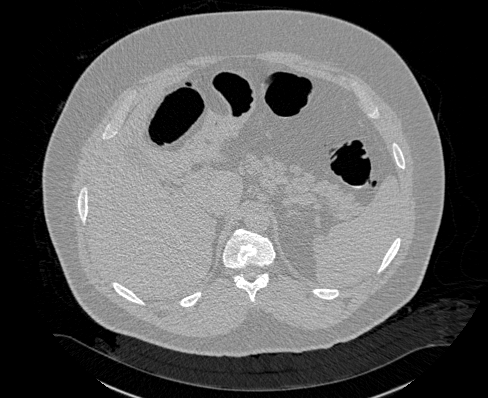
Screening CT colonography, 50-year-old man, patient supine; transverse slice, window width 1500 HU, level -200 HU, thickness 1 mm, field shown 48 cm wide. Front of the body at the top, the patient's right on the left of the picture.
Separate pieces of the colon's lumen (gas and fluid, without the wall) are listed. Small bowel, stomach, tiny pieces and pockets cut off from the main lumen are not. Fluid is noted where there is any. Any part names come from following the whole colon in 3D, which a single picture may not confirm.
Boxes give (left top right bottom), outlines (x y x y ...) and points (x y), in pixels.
The slice lies about 15 cm above the top of the iliac crests. Colon lumen: 3 pieces.
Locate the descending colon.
On the patient's left, outline (356 140 361 143 360 148 364 151 359 157 362 159 367 158 370 167 368 177 360 188 352 187 350 183 343 179 340 174 337 174 331 167 331 164 338 156 335 153 345 144 350 146 352 142), 2.7 cm wide.
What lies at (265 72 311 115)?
Transverse colon, 3.7 cm wide.
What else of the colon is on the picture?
Hepatic flexure, on the patient's right, outline (180 88 189 88 197 92 202 100 202 110 182 134 170 142 163 141 158 144 149 133 151 121 165 97), 3.5 cm wide.
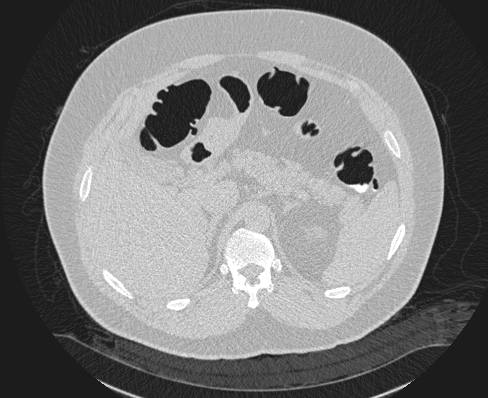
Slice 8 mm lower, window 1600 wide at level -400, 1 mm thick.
Colon lumen: 3 pieces.
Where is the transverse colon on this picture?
On the patient's left, outline (275 67 279 71 293 74 298 85 301 78 308 83 305 101 295 114 281 114 279 111 282 108 279 105 270 106 266 104 258 91 257 85 260 78 269 73 267 78 270 79 276 73), 3.1 cm wide.
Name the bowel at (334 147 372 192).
Descending colon near the left colic (splenic) flexure, 2.7 cm wide, 10% of it is fluid, tagged bright, near 490 HU, up to 11 mm deep, fluid at (347 182 369 192).
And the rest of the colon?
Hepatic flexure, on the patient's right, outline (193 80 202 80 210 90 203 113 199 118 193 119 194 123 188 123 196 129 195 133 190 128 178 142 164 146 148 130 155 148 145 148 140 136 146 127 147 117 157 115 153 108 154 103 163 103 158 93 162 90 168 92 171 85 179 86), 3.7 cm wide.
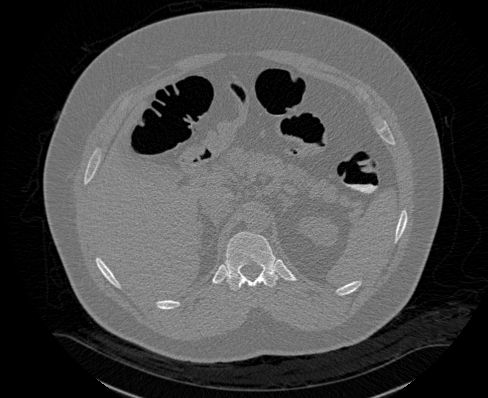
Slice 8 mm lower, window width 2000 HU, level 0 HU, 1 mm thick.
3 separate pieces of colon lumen.
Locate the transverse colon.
On the patient's left, (255 69 304 113), 3.7 cm wide.
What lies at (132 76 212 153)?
Hepatic flexure, 3.3 cm wide.
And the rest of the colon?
Descending colon near the left colic (splenic) flexure, on the patient's left, outline (359 152 363 152 368 157 355 161 358 166 362 166 358 168 359 170 366 174 373 173 376 176 376 187 371 192 363 192 347 186 344 180 346 177 345 169 340 175 338 173 338 166 342 162 348 162), 1.9 cm wide, 25% of it is fluid, tagged (510 HU), up to 10 mm deep, fluid at (346 183 376 192).